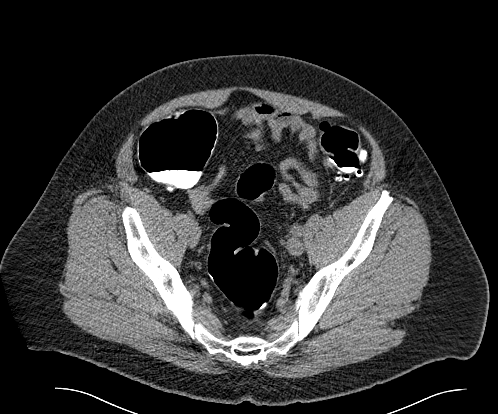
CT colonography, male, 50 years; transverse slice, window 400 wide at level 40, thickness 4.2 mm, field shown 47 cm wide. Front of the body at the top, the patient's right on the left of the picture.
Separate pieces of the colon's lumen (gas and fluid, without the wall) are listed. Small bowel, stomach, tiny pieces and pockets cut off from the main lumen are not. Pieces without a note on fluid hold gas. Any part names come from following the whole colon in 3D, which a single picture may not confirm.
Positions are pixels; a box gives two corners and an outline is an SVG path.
Patient supine (face up): fluid settles along the posterior wall.
The slice lies about 10 cm below the top of the iliac crests. The open lumen of the colon shows in 4 places.
| Part | Side | Place | Width | Content |
| --- | --- | --- | --- | --- |
| colonic loop | on the patient's right | x1=140 y1=111 x2=215 y2=188 | 5.9 cm | fluid fills about 15%, tagged (770 HU), up to 19 mm deep, fluid at x1=148 y1=169 x2=200 y2=188 |
| colonic loop | near the midline | outline M226 200L237 201L248 208L258 223L256 235L248 243L235 247L232 256L251 249L256 258L265 251L276 266L271 291L258 307L229 297L209 271L212 239L220 228L231 227L228 221H214L212 209Z | 4.3 cm | gas, with bright residue at its wall |
| colonic loop | near the midline | x1=238 y1=165 x2=272 y2=198 | 2.4 cm | gas |
| colonic loop | on the patient's left | outline M335 127L352 132L356 135V146L349 145L345 148L348 153L355 156L357 161L356 169L350 172L343 171L339 168V165L335 160L338 151L336 149H326L322 143V137L324 134L330 132Z | 2.0 cm | fluid fills about 10%, contrast-tagged, about 720 HU, up to 7 mm deep, fluid at x1=339 y1=166 x2=356 y2=172 |